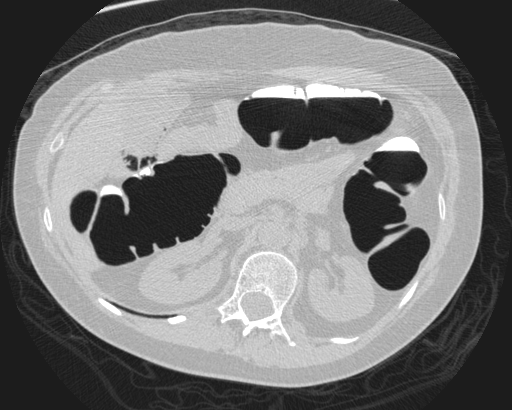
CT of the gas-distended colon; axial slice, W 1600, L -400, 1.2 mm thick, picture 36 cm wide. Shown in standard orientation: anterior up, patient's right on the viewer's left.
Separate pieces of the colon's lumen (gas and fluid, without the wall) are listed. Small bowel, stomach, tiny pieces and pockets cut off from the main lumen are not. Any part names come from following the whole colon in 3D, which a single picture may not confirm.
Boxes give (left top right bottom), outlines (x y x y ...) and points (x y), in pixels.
The fluid lies against the front wall of the bowel, so the patient is prone (lying on the front).
Height: about 12 cm above the iliac crests. Colon lumen: 6 pieces.
| Part | Side | Place | Width | Content |
| --- | --- | --- | --- | --- |
| ascending colon near the hepatic flexure | on the patient's right | (71 191 95 231) | 1.5 cm | gas only |
| transverse colon running into the hepatic flexure | on the patient's right | outline (205 154 222 164 225 185 212 212 206 214 209 221 200 225 202 229 197 235 182 241 176 235 175 243 165 247 154 241 152 251 141 256 130 244 128 248 134 258 123 263 107 263 98 256 90 233 103 187 113 186 121 192 126 216 130 211 129 197 123 188 126 180 153 177 154 166 177 156) | 4.8 cm | under 5% fluid, tagged (780 HU), up to 8 mm deep, fluid at (100 186 121 197) |
| transverse colon | near the midline | (220 154 239 174) | 0.9 cm | gas only |
| transverse colon | on the patient's left | (238 84 391 148) | 3.8 cm | fluid fills about 20%, tagged bright, near 970 HU, up to 13 mm deep, fluid at (245 84 383 101) |
| splenic flexure running into the transverse colon | on the patient's left | outline (397 137 415 143 426 166 425 173 418 181 400 184 405 194 383 180 372 183 376 189 397 197 397 205 405 214 403 220 386 223 382 228 405 226 385 234 363 251 353 240 344 211 345 187 360 170 373 176 364 162 369 162 378 148) | 3.2 cm | 10% of it is fluid, tagged bright, near 2120 HU, up to 11 mm deep, fluid at (376 137 417 152) |
| splenic flexure | on the patient's left | outline (415 228 421 229 426 234 428 248 418 262 414 274 400 288 389 289 382 286 370 271 368 264 370 257) | 2.9 cm | no fluid |